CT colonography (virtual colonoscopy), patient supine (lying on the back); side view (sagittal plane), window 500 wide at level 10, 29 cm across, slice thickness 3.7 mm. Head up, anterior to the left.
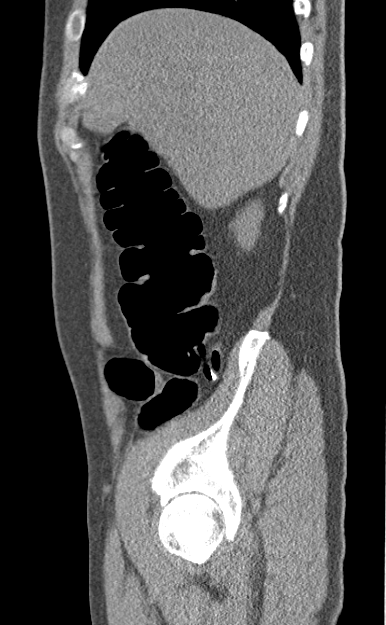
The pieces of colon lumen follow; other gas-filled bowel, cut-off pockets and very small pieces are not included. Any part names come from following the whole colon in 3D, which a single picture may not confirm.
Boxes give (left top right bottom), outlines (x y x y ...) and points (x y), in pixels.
The plane lies 10 cm right of the midline. One piece of colon lumen.
| Part | Place | Width | Content |
| --- | --- | --- | --- |
| stretch from the ascending colon to the cecum | outline (120 134 127 135 122 143 140 138 145 149 138 153 157 159 140 172 166 173 170 183 160 192 176 193 184 207 179 217 192 213 199 220 196 236 203 247 186 254 191 260 206 256 218 280 214 290 205 289 174 312 180 316 205 307 216 316 185 351 197 359 196 369 186 375 161 368 138 347 119 299 127 284 141 287 152 279 150 272 134 279 123 275 123 252 147 246 120 244 114 235 120 228 105 222 107 212 125 207 123 202 105 207 102 196 117 186 101 191 98 185 111 161 108 145) | 4.0 cm | a little fluid, up to 7 mm deep, fluid at (209 276 218 291) |